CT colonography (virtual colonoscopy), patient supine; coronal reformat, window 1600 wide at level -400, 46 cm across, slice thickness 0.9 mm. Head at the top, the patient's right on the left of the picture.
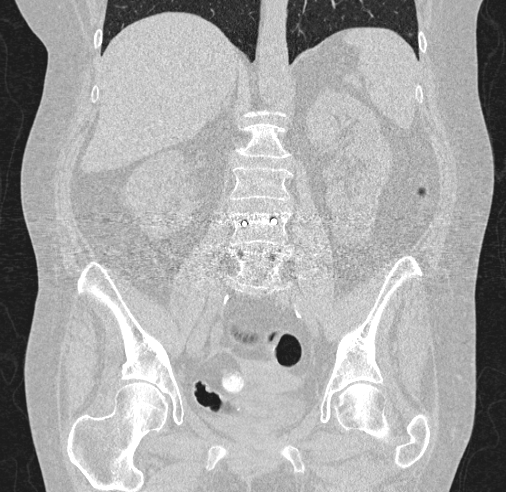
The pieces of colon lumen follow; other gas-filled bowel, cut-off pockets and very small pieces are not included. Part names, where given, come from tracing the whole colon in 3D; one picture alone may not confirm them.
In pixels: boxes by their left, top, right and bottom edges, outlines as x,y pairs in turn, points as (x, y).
The open lumen of the colon shows in one place.
Sigmoid colon, on the patient's left, at (l=276, t=334, r=300, b=365): 2.1 cm wide, filled with gas.